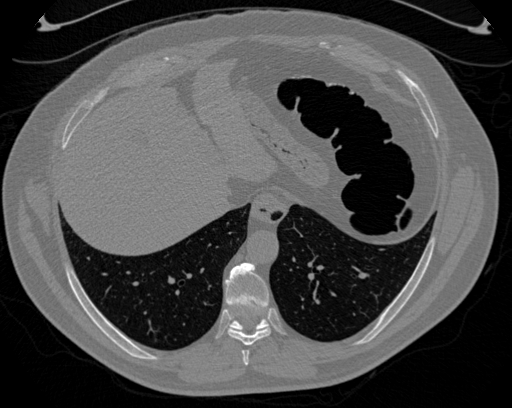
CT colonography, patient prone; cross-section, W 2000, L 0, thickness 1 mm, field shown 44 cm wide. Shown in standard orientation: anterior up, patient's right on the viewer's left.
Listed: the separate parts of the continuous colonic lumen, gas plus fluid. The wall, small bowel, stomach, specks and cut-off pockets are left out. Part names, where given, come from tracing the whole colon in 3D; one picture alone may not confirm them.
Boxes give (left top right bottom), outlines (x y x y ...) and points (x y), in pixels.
The slice lies about 24 cm above the top of the iliac crests. 2 separate pieces of colon lumen.
1. Loop of colon, on the patient's left: outline (289 79 312 79 328 88 346 87 349 95 359 96 362 105 376 111 388 125 391 136 382 142 390 142 405 152 413 174 408 197 395 195 404 202 394 215 396 230 367 234 352 225 350 219 355 212 344 204 342 192 362 174 346 174 340 169 336 152 342 145 334 147 332 143 340 130 337 126 328 137 322 137 302 122 299 95 295 96 293 108 281 102 278 88); 4.3 cm wide; no fluid.
2. Loop of colon, on the patient's left: (400 209 410 228); 0.7 cm wide; filled with gas.